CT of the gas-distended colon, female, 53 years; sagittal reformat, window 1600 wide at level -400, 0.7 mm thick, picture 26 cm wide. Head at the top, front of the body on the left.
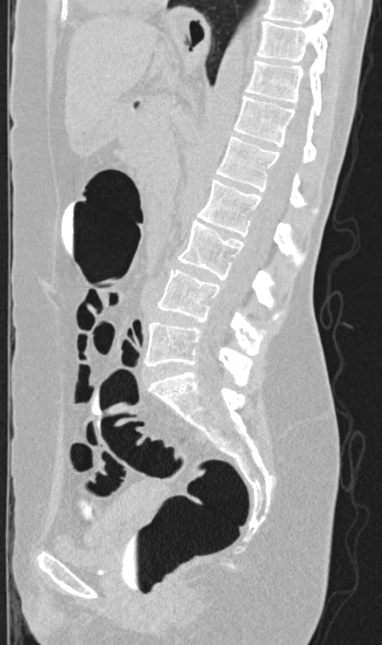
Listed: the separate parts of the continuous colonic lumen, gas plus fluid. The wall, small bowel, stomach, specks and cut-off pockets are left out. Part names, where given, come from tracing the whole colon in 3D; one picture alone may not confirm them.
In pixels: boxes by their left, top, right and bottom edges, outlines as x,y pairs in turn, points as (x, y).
The fluid lies against the anterior wall of the bowel, so the patient is prone (face down).
The plane lies in the midline. 4 separate pieces of colon lumen.
1. Transverse colon: (l=62, t=170, r=142, b=282); 4.8 cm wide; 10% of it is fluid, tagged (890 HU), up to 10 mm deep, fluid at (l=62, t=203, r=76, b=254).
2. Sigmoid colon: outline (119,370,126,370,133,376,138,396,137,401,133,404,126,401,119,401,101,409,99,415,93,413,91,410,94,397,100,392,105,380); 2.0 cm wide; fluid fills about 10%, contrast-tagged, about 430 HU, up to 7 mm deep, fluid at (l=91, t=394, r=100, b=415).
3. Sigmoid colon: outline (118,414,129,416,115,420,112,425,114,427,131,421,143,423,134,427,140,434,134,442,136,446,142,445,148,438,150,441,161,441,165,448,172,448,173,459,180,460,176,470,166,477,157,477,137,470,117,456,103,437,101,424,103,418); 2.2 cm wide; no fluid.
4. Rectum near the sigmoid colon: outline (210,460,226,462,246,489,248,507,244,522,237,526,240,536,215,552,195,554,178,563,146,592,139,581,125,582,122,558,131,536,150,524,164,503,174,496,184,496,201,506,203,502,188,492,188,486,202,477,207,471,201,466); 3.9 cm wide; fluid fills about 10%, tagged bright, near 470 HU, up to 12 mm deep, fluid at (l=122, t=533, r=138, b=583).